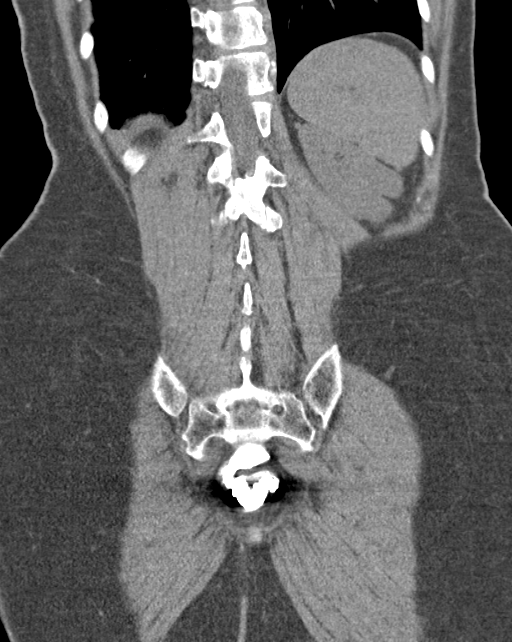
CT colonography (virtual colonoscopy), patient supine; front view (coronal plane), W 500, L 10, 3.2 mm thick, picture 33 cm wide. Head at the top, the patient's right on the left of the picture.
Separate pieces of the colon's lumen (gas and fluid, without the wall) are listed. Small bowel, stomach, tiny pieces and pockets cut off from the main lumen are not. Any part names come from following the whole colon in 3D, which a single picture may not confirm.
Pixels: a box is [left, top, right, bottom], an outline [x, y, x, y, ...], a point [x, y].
Colon lumen: one piece.
| Part | Side | Place | Width | Content |
| --- | --- | --- | --- | --- |
| upper rectum or lowest sigmoid colon | near the midline | outline [253, 442, 262, 447, 267, 459, 257, 464, 243, 465, 235, 474, 238, 477, 247, 477, 267, 468, 278, 472, 280, 480, 284, 483, 280, 491, 282, 499, 267, 500, 255, 509, 240, 509, 230, 492, 220, 489, 221, 475, 224, 467, 241, 447, 250, 447] | 2.1 cm | filled with fluid, contrast-tagged, about 1450 HU |